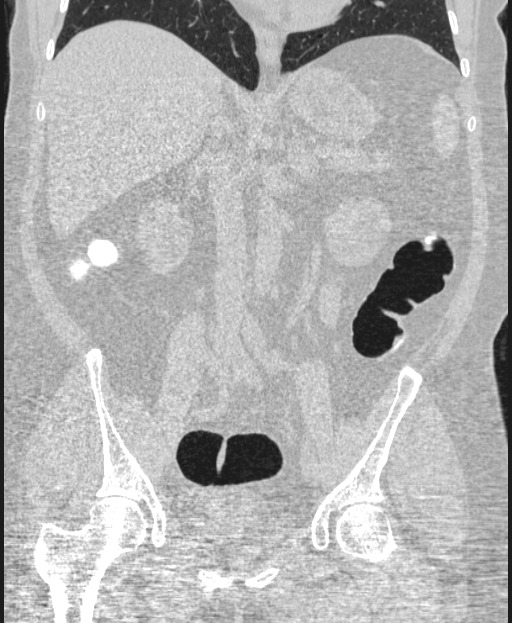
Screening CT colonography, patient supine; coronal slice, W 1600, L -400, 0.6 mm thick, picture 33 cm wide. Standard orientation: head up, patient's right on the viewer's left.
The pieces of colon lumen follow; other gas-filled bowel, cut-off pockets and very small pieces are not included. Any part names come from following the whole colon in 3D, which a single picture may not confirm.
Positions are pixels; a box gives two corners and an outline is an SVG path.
The open lumen of the colon shows in 4 places.
1. Colonic loop, on the patient's right: x1=71 y1=263 x2=85 y2=278; 0.7 cm wide; filled with fluid, tagged (630 HU).
2. Colonic loop, on the patient's right: x1=88 y1=241 x2=116 y2=264; 1.5 cm wide; filled with fluid, tagged (1460 HU).
3. Colonic loop, near the midline: x1=177 y1=431 x2=281 y2=485; 3.0 cm wide; gas only.
4. Colonic loop, on the patient's left: outline M440 241H444L452 260L449 272L441 275L442 288L421 301L405 298L411 307L404 314L381 307L382 314L392 318L401 332L393 336L389 348L376 356L359 352L353 342L354 320L382 275L395 267L398 250L409 242H418L424 252H431Z; 3.1 cm wide; filled with gas.